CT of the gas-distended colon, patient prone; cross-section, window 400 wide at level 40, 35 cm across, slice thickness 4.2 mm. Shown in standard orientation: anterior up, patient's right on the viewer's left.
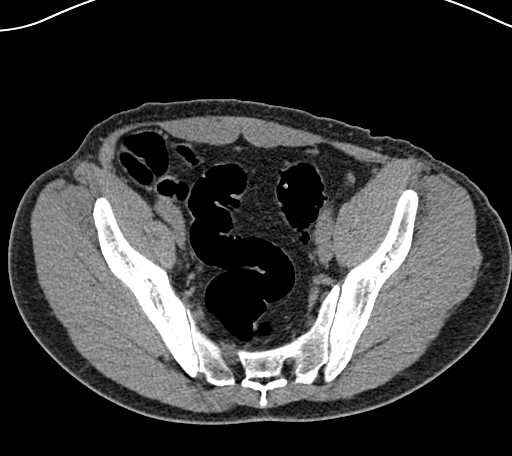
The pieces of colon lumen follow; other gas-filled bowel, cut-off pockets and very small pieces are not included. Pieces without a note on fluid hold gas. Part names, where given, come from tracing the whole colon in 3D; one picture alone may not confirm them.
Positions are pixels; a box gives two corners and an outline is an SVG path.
Height: about 9 cm below the iliac crests. 2 separate pieces of colon lumen.
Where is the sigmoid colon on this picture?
Sigmoid colon near the rectum, near the midline, outline M227 165L236 166L244 181L239 191L227 194L236 205L223 204L218 198L211 200L216 208L227 212L231 225L227 230H218L217 235L233 241L262 240L277 248L292 268L290 288L273 300L261 298L264 308L249 320L247 335L233 330L209 307L208 288L221 275L255 272L264 276L267 270L257 263L226 267L208 263L198 255L191 241V228L198 219L190 208L193 191L212 168Z, 3.5 cm wide; on the patient's left, outline M306 166L310 167L317 176L321 185L319 193L323 197L320 204L315 202L311 206L313 210H316V216L313 220L304 216L298 219L300 223L304 224L302 225L294 223L289 218L286 206L279 198L278 189L286 192L290 187L288 180L282 181L286 172L298 167L307 169Z, 2.1 cm wide.
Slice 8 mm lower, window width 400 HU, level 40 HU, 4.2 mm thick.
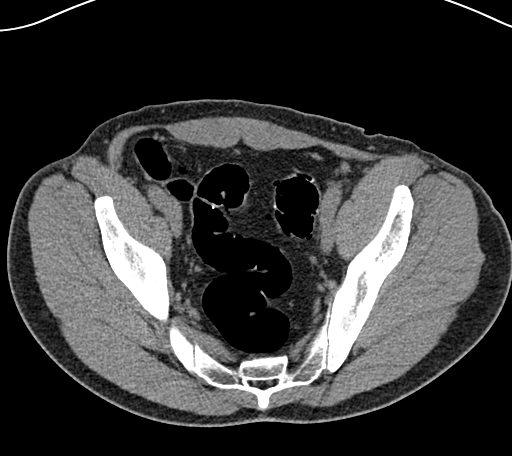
Colon lumen: 3 pieces.
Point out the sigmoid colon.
Sigmoid colon near the rectum, near the midline, outline M195 200L216 210L224 221V228L210 231L213 236L228 234L232 239L239 236L268 245L286 261V285L271 295L258 286L263 304L246 312L249 320L264 311L277 313L283 319L284 334L274 347L247 349L233 343L206 311L205 292L217 279L266 275L270 270L259 268L257 263L219 269L205 261L194 241Z, 3.1 cm wide; near the midline, x1=199 y1=166 x2=247 y2=205, 1.8 cm wide; on the patient's left, x1=277 y1=178 x2=317 y2=236, 2.2 cm wide.
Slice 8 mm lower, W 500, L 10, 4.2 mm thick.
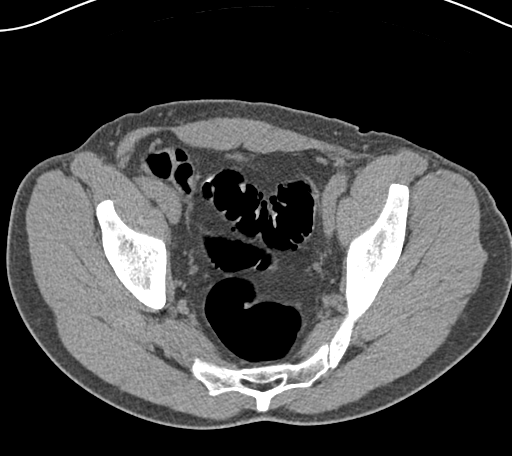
Colon lumen: 3 pieces.
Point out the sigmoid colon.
Near the midline, x1=210 y1=242 x2=260 y2=269, 1.7 cm wide; across the midline, outline M225 172L239 176L235 185L242 195L249 186L254 189L257 205L252 210L253 223L264 210L265 221H270L275 231L279 211L274 208L271 198L274 197L275 204L286 208L288 203L280 199L279 186L285 190L292 185L299 187L312 201L311 224L307 233L300 230L299 241L289 236L286 239L290 245L282 246L268 241L261 229L252 232L248 227L244 229L239 226L244 215L240 213L231 218L227 214L229 210L226 207L220 209L215 201L217 187L214 180Z, 1.9 cm wide.
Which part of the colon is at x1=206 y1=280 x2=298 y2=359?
Upper rectum or lowest sigmoid colon, 3.7 cm wide.